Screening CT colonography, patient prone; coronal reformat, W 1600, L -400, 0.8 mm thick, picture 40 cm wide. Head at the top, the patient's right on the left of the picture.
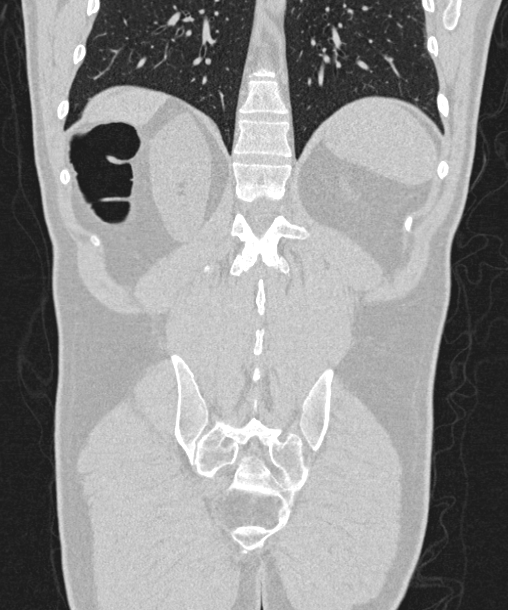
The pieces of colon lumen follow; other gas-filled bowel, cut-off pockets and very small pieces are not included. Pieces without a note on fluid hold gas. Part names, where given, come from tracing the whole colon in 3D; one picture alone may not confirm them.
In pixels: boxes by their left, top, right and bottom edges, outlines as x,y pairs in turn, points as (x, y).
The open lumen of the colon shows in one place.
Hepatic flexure running into the ascending colon, on the patient's right, at (l=70, t=123, r=139, b=222): 3.0 cm wide.